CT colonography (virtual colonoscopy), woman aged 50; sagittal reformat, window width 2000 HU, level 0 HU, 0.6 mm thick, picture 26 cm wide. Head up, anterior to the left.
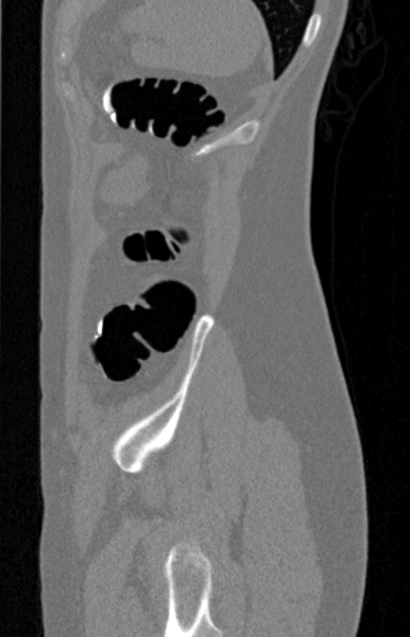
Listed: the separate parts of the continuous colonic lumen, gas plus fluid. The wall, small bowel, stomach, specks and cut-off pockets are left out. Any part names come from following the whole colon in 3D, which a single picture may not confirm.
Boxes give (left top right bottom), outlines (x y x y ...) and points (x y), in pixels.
Patient prone: fluid settles along the front wall.
The plane lies 12 cm left of the midline. 3 separate pieces of colon lumen.
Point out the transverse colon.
Left colic (splenic) flexure running into the transverse colon, outline (136 79 139 86 146 79 156 79 155 89 161 80 174 80 172 94 186 81 199 85 205 93 198 101 201 103 209 95 216 103 204 115 220 111 223 119 217 125 207 126 199 136 192 134 184 145 172 139 177 130 173 122 164 136 155 134 154 119 147 121 145 130 138 129 134 117 126 127 115 124 104 110 103 95 109 86), 2.3 cm wide, 5% of it is fluid, tagged bright, near 820 HU, up to 9 mm deep, fluid at (103 86 117 122); (124 231 173 260), 1.4 cm wide, no fluid.
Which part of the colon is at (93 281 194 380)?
Sigmoid colon, 2.7 cm wide, gas, with bright residue at its wall.